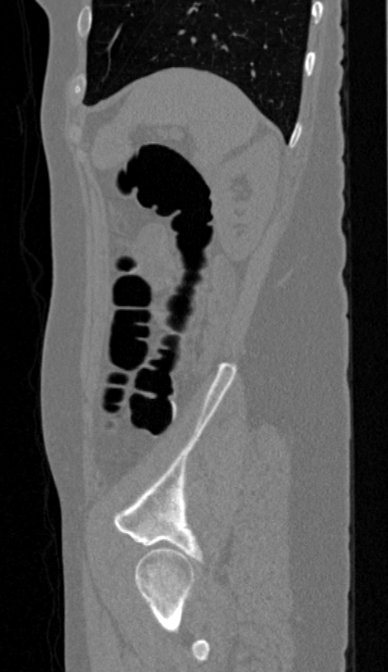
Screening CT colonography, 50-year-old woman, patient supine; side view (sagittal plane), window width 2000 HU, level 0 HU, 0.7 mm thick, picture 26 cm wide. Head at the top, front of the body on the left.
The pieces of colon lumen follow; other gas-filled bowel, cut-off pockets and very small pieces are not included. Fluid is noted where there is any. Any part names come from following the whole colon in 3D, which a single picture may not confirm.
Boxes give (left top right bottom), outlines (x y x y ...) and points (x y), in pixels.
The plane lies 9 cm left of the midline. Colon lumen: 7 pieces.
Transverse colon at (105 388 122 411): 0.9 cm wide. Transverse colon at (109 373 126 383): 0.6 cm wide. Transverse colon at (110 311 149 369): 2.1 cm wide. Transverse colon at (114 276 150 305): 2.0 cm wide. Descending colon running into the left colic (splenic) flexure at outline (148 145 165 146 180 155 209 191 211 219 205 224 211 232 201 249 203 259 196 270 197 278 190 285 188 311 179 328 170 322 171 302 185 286 188 270 172 221 182 211 176 208 162 216 157 213 156 204 141 204 137 186 123 192 118 183 119 173 126 173 129 161 138 156 142 146): 3.7 cm wide. Transverse colon at (118 258 132 269): 0.8 cm wide. Junction of the sigmoid and descending colon at outline (168 337 173 337 175 342 172 365 167 373 171 388 171 392 166 396 170 405 170 420 162 431 153 434 149 429 142 426 140 428 132 422 130 399 133 394 140 394 146 399 157 398 157 393 136 387 136 379 140 370 158 368 151 361 160 360 164 356 159 349 171 348 165 342): 2.1 cm wide, gas-filled; some tagged residue lies along the wall.